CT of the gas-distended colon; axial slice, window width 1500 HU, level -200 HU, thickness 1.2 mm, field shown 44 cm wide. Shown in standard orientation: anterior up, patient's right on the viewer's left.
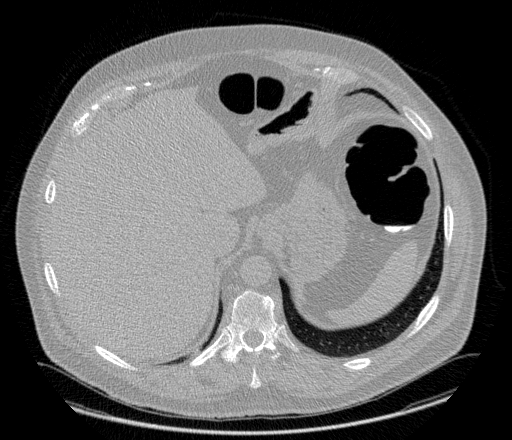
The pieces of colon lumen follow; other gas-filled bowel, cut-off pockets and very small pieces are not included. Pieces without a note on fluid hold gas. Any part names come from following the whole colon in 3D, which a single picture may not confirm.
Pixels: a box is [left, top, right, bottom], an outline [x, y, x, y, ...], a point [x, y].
Patient supine: fluid settles along the back wall.
Height: about 18 cm above the iliac crests. The open lumen of the colon shows in 3 places.
Colon, near the midline, at [219, 74, 253, 113]: 2.9 cm wide. Colon, near the midline, at [257, 77, 282, 109]: 2.1 cm wide. Colon, on the patient's left, at [346, 125, 428, 231]: 4.1 cm wide, under 5% fluid, contrast-tagged, about 650 HU, up to 7 mm deep, fluid at [384, 224, 412, 231].